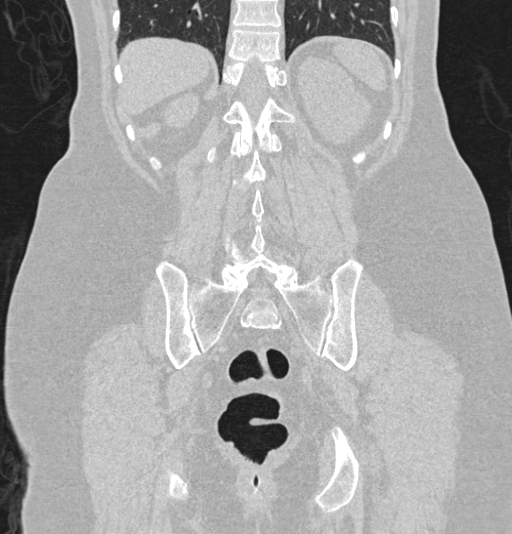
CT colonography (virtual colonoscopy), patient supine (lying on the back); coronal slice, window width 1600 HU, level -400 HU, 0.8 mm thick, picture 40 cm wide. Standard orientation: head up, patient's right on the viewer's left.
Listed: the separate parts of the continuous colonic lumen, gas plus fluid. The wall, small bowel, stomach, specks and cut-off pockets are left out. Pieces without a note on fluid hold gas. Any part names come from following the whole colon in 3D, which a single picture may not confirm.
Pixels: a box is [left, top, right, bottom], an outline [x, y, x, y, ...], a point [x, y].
The open lumen of the colon shows in 3 places.
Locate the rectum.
Near the midline, outline [251, 394, 274, 399, 278, 409, 275, 418, 253, 416, 248, 423, 252, 426, 280, 424, 286, 429, 285, 440, 269, 449, 260, 463, 242, 453, 233, 441, 224, 440, 219, 433, 218, 422, 230, 402], 2.5 cm wide.
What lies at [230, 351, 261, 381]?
Rectosigmoid region, 1.8 cm wide.
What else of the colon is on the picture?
Rectosigmoid region, near the midline, [267, 350, 288, 377], 1.4 cm wide.